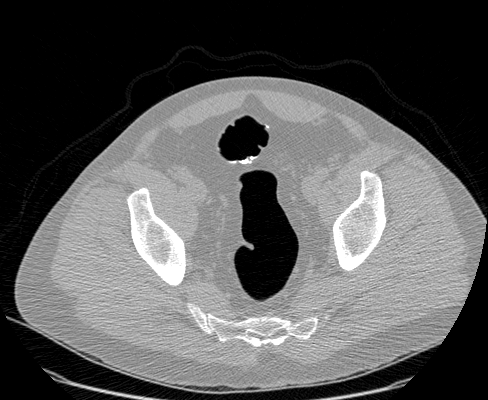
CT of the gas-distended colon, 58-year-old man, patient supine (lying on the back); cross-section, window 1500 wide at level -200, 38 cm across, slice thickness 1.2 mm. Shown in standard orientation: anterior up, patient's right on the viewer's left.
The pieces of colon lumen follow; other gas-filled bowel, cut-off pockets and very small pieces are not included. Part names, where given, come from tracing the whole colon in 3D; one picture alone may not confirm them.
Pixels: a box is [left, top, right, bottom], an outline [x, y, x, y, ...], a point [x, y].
Level: about 10 cm below the top of the iliac crests. 2 separate pieces of colon lumen.
Sigmoid colon, near the midline, at [219, 116, 267, 163]: 2.8 cm wide, 10% of it is fluid, contrast-tagged, about 710 HU, up to 7 mm deep, fluid at [230, 155, 256, 163]. Rectum near the sigmoid colon, near the midline, at [235, 171, 297, 299]: 3.7 cm wide, gas only.
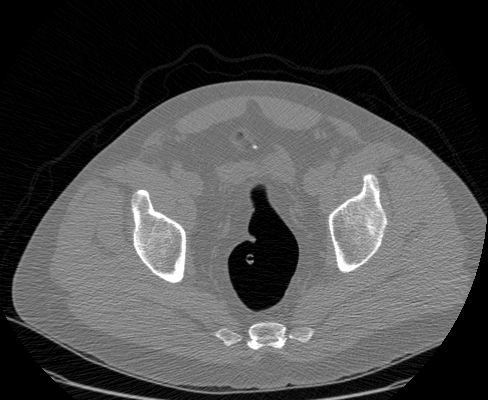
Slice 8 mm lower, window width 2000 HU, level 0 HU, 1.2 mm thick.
One piece of colon lumen.
Rectum, near the midline, at outline [262, 189, 269, 206, 293, 235, 298, 255, 279, 300, 266, 308, 254, 309, 248, 307, 234, 288, 228, 259, 239, 244, 254, 243, 257, 239, 249, 231, 256, 208, 251, 193]: 4.6 cm wide, gas only.
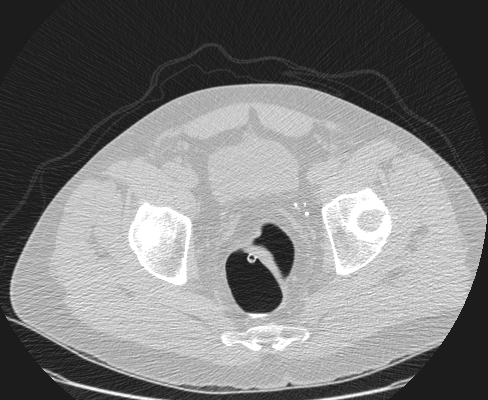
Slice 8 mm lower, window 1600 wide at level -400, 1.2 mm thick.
The open lumen of the colon shows in 2 places.
Rectum, near the midline, at [226, 252, 281, 317]: 3.4 cm wide, 5% of it is fluid, contrast-tagged, about 410 HU, up to 5 mm deep, fluid at [249, 311, 265, 317]. Rectum, near the midline, at outline [268, 224, 277, 227, 288, 237, 292, 244, 293, 247, 291, 248, 293, 249, 293, 258, 286, 275, 284, 275, 286, 274, 280, 269, 279, 264, 275, 260, 274, 254, 265, 245, 260, 243, 256, 244, 255, 242, 256, 239, 261, 236, 263, 226]: 1.7 cm wide, no fluid.